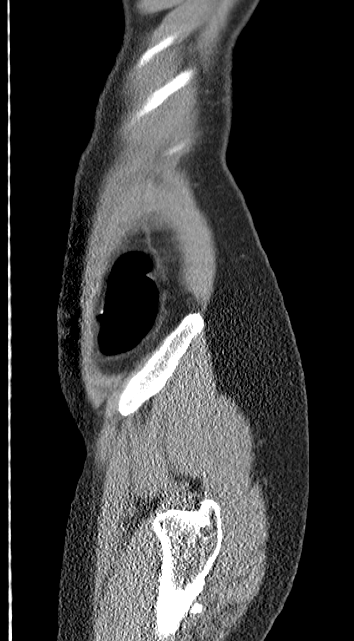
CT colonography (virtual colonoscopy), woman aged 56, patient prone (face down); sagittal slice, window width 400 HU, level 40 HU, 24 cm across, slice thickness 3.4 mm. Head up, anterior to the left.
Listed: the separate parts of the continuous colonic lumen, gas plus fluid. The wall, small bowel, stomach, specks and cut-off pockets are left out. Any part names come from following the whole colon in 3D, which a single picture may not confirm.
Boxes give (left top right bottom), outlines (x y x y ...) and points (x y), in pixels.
The plane lies 13 cm left of the midline. Colon lumen: one piece.
1. Transverse colon: (102 256 155 350); 3.2 cm wide; gas-filled, no fluid.